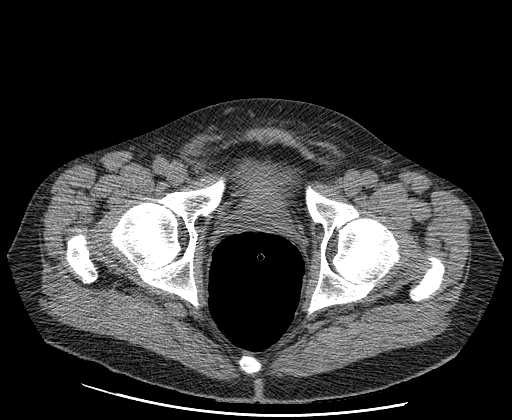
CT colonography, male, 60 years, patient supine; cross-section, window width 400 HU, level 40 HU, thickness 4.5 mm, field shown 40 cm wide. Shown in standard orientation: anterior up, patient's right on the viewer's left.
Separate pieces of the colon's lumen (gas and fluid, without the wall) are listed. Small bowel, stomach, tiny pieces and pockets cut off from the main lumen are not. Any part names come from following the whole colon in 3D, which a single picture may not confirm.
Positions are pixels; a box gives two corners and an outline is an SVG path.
Height: about 15 cm below the top of the iliac crests. The open lumen of the colon shows in one place.
1. Rectum, near the midline: x1=210 y1=234 x2=303 y2=349; 7.0 cm wide; no fluid.
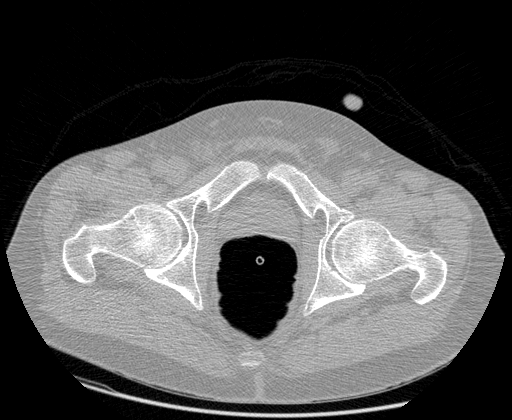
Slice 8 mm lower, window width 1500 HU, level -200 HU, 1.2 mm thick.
The open lumen of the colon shows in one place.
1. Rectum, near the midline: x1=218 y1=236 x2=296 y2=338; 5.7 cm wide; gas-filled, no fluid.
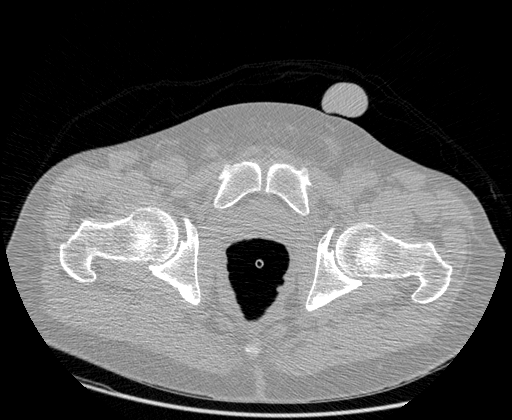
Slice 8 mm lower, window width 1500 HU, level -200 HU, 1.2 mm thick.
Colon lumen: one piece.
1. Rectum, near the midline: x1=226 y1=239 x2=288 y2=319; 4.2 cm wide; gas-filled, no fluid.